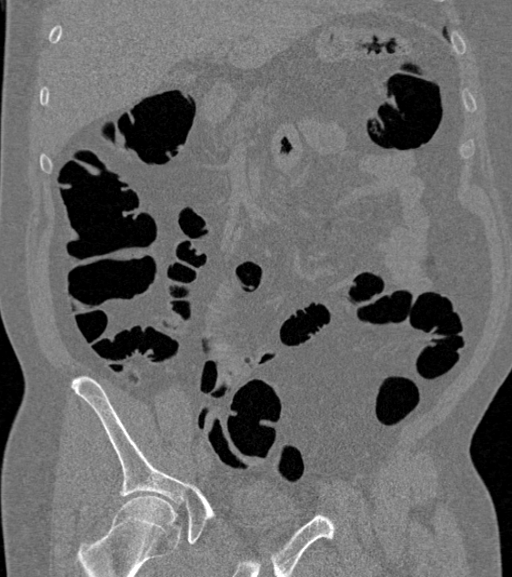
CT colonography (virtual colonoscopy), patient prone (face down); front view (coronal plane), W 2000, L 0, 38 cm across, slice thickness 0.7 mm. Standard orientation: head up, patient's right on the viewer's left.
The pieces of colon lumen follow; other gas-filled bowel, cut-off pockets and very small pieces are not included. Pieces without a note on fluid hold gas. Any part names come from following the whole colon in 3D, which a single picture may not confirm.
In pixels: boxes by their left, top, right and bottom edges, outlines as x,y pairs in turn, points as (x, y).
9 separate pieces of colon lumen.
Stretch from the ascending colon to the cecum, on the patient's right, at outline (81,151,91,152,105,171,126,184,119,188,121,191,135,193,137,206,122,210,121,215,132,215,135,220,142,213,153,220,155,236,147,245,122,246,82,258,68,252,68,243,80,236,71,225,62,197,61,189,70,189,72,185,59,182,61,170,72,161,92,176,99,176,102,171,78,159,76,153): 4.1 cm wide. Cecum, on the patient's right, at (l=68, t=256, r=155, b=304): 2.9 cm wide. Right colic (hepatic) flexure, on the patient's right, at (l=104, t=124, r=114, b=139): 0.7 cm wide. Transverse colon running into the right colic (hepatic) flexure, on the patient's right, at (l=118, t=91, r=194, b=163): 4.0 cm wide. Sigmoid colon near the rectum, near the midline, at (l=228, t=380, r=280, b=456): 2.8 cm wide. Sigmoid colon, on the patient's left, at (l=279, t=446, r=303, b=480): 1.8 cm wide. Sigmoid colon, on the patient's left, at outline (399,291,410,294,410,308,420,295,433,293,446,298,451,311,456,314,461,330,455,335,461,337,462,346,455,350,456,361,443,373,425,377,417,367,421,353,437,344,433,340,450,336,435,332,437,325,429,331,420,329,412,325,409,312,400,321,381,323,358,316,359,309,373,305,384,296,390,298): 2.4 cm wide. Splenic flexure running into the transverse colon, on the patient's left, at (l=368, t=75, r=441, b=149): 3.1 cm wide. Junction of the sigmoid and descending colon, on the patient's left, at (l=376, t=378, r=418, b=424): 2.8 cm wide.